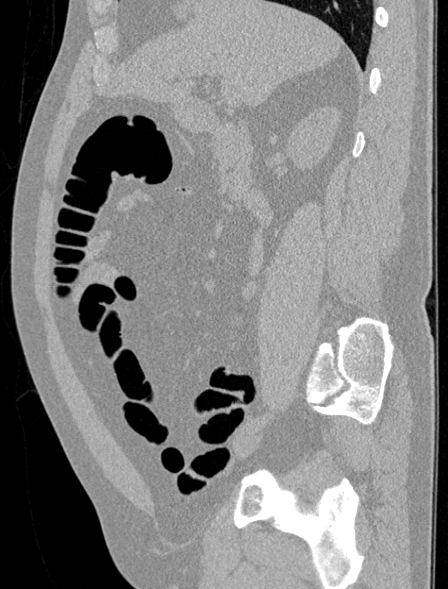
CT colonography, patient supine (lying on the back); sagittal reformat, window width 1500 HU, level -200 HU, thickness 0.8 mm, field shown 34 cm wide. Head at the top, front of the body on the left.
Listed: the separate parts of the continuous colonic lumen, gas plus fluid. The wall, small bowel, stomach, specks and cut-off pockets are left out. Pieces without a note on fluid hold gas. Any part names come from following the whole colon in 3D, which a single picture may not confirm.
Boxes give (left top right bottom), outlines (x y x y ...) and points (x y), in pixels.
The plane lies 5 cm right of the midline. Colon lumen: 6 pieces.
Transverse colon at (54 248 83 263): 1.0 cm wide. Transverse colon at (55 267 77 282): 1.2 cm wide. Transverse colon at (56 231 85 246): 0.9 cm wide. Transverse colon at (58 208 93 231): 1.4 cm wide. Transverse colon at (58 286 69 296): 0.6 cm wide. Transverse colon running into the hepatic flexure at outline (118 116 125 117 130 127 134 126 135 116 153 122 170 154 167 177 149 183 145 174 135 177 133 172 120 174 113 169 106 197 96 212 67 203 64 197 71 194 67 182 86 181 72 173 81 148 106 120): 3.6 cm wide.